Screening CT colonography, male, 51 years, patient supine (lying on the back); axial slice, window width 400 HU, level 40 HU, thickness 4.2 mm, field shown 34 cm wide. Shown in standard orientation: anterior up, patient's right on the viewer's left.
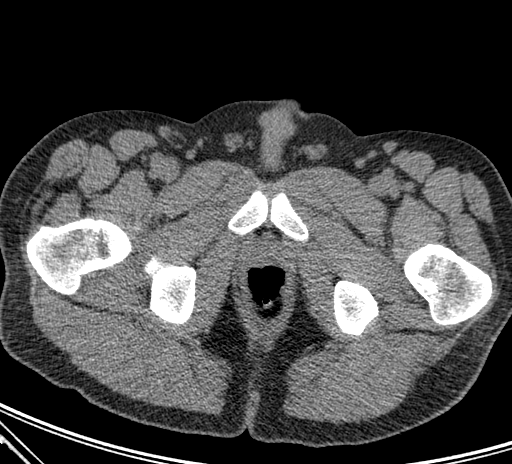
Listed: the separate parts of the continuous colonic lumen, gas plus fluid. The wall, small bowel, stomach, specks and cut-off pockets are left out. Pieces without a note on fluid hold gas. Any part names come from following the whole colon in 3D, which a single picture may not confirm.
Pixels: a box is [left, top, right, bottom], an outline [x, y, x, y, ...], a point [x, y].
Level: about 18 cm below the top of the iliac crests. One piece of colon lumen.
1. Rectum, near the midline: [250, 268, 281, 300]; 1.6 cm wide.
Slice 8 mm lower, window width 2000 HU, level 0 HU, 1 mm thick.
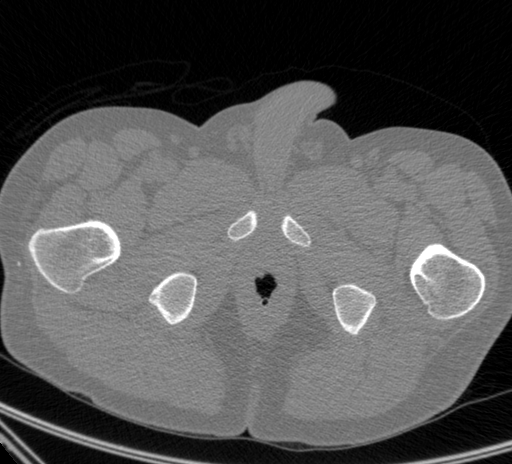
The open lumen of the colon shows in one place.
1. Rectum, near the midline: [256, 275, 274, 296]; 0.9 cm wide.